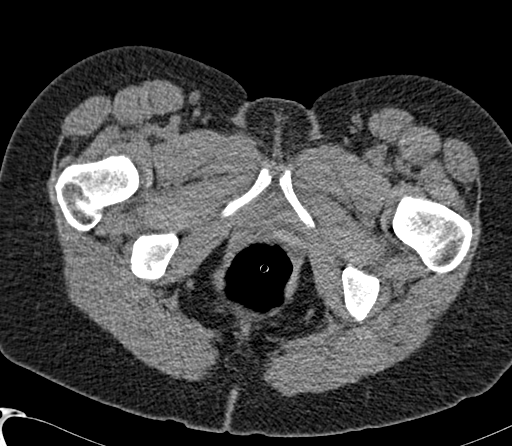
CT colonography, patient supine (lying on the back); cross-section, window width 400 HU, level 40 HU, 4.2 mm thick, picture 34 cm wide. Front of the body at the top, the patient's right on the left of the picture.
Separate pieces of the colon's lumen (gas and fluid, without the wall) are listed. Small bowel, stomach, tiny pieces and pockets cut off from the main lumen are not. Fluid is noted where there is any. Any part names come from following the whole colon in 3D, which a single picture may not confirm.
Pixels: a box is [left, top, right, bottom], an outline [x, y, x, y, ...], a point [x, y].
Level: about 16 cm below the top of the iliac crests. The open lumen of the colon shows in one place.
Rectum, near the midline, at [230, 246, 291, 303]: 3.4 cm wide.